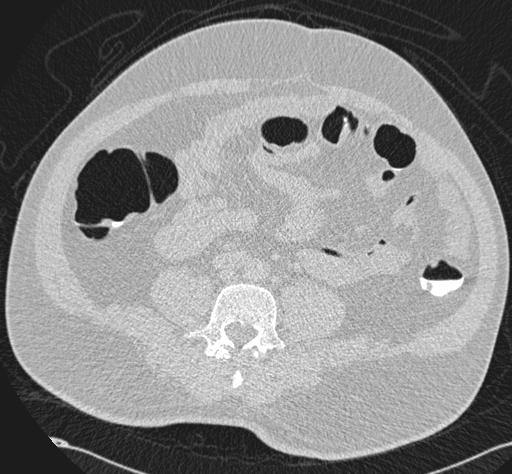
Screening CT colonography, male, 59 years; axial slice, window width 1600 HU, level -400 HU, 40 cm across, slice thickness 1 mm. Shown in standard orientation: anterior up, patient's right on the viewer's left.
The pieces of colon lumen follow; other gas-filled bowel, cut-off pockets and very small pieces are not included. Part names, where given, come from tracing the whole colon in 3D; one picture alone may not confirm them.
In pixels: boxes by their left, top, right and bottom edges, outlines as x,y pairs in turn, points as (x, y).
The fluid lies against the back wall of the bowel, so the patient is supine (lying on the back).
Level: about 1 cm above the top of the iliac crests. Colon lumen: 7 pieces.
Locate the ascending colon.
On the patient's right, (l=76, t=149, r=149, b=223), 5.0 cm wide, gas, with bright residue at its wall; on the patient's right, (l=80, t=227, r=108, b=238), 0.8 cm wide, no fluid; on the patient's right, (l=145, t=153, r=177, b=202), 2.1 cm wide, gas only.
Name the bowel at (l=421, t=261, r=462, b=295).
Descending colon, 2.1 cm wide, about 55% fluid, tagged bright, near 950 HU, up to 15 mm deep, fluid at (l=421, t=277, r=462, b=295).
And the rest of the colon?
Sigmoid colon, on the patient's left, (l=262, t=117, r=306, b=145), 2.1 cm wide, filled with gas.
Sigmoid colon, on the patient's left, outline (338,106,344,109,348,114,350,112,351,116,357,122,355,128,352,129,348,115,343,114,341,116,342,122,337,140,336,142,332,142,323,135,322,128,326,118,333,113), 1.4 cm wide, no fluid.
Sigmoid colon, on the patient's left, (l=374, t=125, r=415, b=167), 2.4 cm wide, gas only.